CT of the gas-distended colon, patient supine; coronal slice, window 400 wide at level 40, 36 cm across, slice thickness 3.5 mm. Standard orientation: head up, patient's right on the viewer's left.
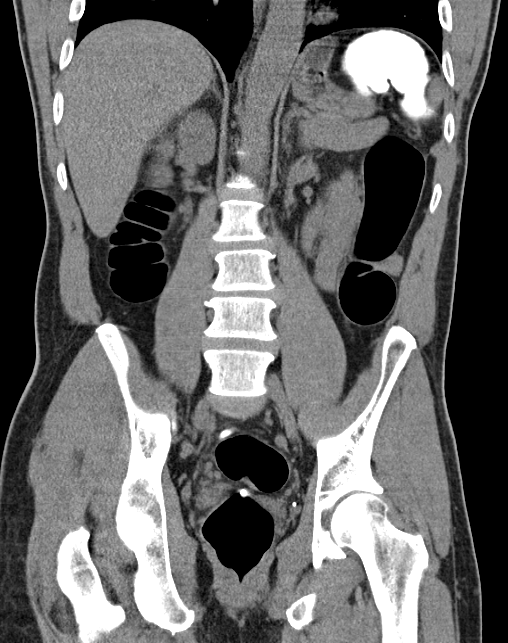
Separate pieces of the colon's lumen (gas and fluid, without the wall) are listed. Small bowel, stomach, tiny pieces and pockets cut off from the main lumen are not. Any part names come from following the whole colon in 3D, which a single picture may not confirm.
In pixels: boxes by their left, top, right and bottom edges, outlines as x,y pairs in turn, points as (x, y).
Colon lumen: 10 pieces.
Upper cecum or lowest ascending colon, on the patient's right, at (l=110, t=245, r=164, b=299): 2.3 cm wide, filled with gas. Ascending colon near the cecum, on the patient's right, at (l=111, t=234, r=137, b=243): 0.7 cm wide, no fluid. Ascending colon, on the patient's right, at outline (122,223,128,223,139,226,143,229,150,230,156,233,157,237,154,239,150,239,142,235,139,236,135,235,134,233,122,231,119,228): 0.7 cm wide, filled with gas. Ascending colon near the hepatic flexure, on the patient's right, at outline (131,205,140,205,159,213,160,227,157,227,156,225,144,222,139,219,129,218,126,214,126,209): 1.0 cm wide, filled with gas. Ascending colon near the hepatic flexure, on the patient's right, at (l=139, t=196, r=158, b=205): 0.5 cm wide, no fluid. Rectum, near the midline, at outline (236,498,240,500,237,513,240,541,247,519,246,502,257,506,271,521,271,537,267,548,240,577,234,567,227,566,221,560,216,547,204,534,204,527,212,514): 2.4 cm wide, no fluid. Sigmoid colon, near the midline, at outline (237,437,252,440,281,457,286,465,286,477,280,486,270,491,263,490,254,482,248,469,236,478,226,474,220,467,217,450,222,443): 2.6 cm wide, gas only. Descending colon, on the patient's left, at (l=341, t=271, r=394, b=322): 3.1 cm wide, gas-filled, no fluid. Descending colon running into the splenic flexure, on the patient's left, at (l=354, t=33, r=427, b=115): 3.1 cm wide, fluid-filled, almost no gas, tagged (480 HU). Descending colon, on the patient's left, at (l=358, t=141, r=423, b=258): 4.0 cm wide, no fluid.